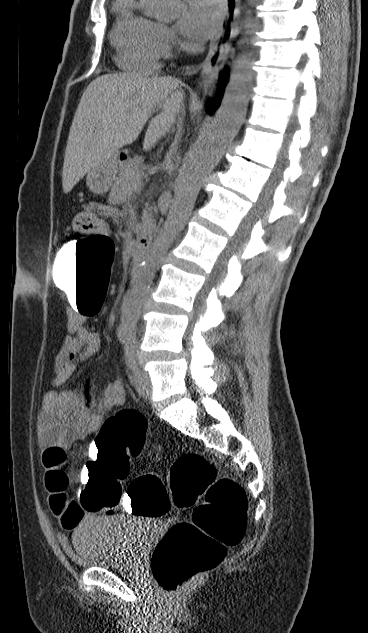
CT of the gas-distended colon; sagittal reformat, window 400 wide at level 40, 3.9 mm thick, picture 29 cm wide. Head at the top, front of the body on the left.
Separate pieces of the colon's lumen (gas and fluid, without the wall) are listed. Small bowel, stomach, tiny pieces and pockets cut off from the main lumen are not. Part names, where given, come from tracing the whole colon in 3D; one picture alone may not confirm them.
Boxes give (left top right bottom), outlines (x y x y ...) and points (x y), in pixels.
The fluid lies against the front wall of the bowel, so the patient is prone (face down).
The plane lies in the midline. The open lumen of the colon shows in 6 places.
1. Transverse colon: (53 237 113 314); 4.3 cm wide; fluid fills about 35%, tagged (960 HU), up to 21 mm deep, fluid at (53 241 79 310).
2. Sigmoid colon: outline (123 411 136 412 145 421 142 443 136 453 128 445 122 448 127 457 127 472 123 477 114 478 120 488 116 503 88 509 81 502 81 494 91 480 87 463 97 460 89 454 92 441 110 418); 2.6 cm wide; a little fluid, tagged bright, near 2350 HU, up to 8 mm deep, fluid at (89 442 98 459).
3. Sigmoid colon: (124 475 167 515); 2.9 cm wide; fluid fills about 10%, tagged bright, near 2070 HU, up to 8 mm deep, fluid at (124 494 133 512).
4. Rectum: outline (180 524 192 526 223 547 224 552 213 566 191 573 169 587 163 585 155 575 153 556 158 545); 3.6 cm wide; no fluid.
5. Sigmoid colon near the rectum: (171 455 215 505); 2.9 cm wide; gas-filled, no fluid.
6. Upper rectum or lowest sigmoid colon: (193 479 246 544); 3.0 cm wide; gas only.